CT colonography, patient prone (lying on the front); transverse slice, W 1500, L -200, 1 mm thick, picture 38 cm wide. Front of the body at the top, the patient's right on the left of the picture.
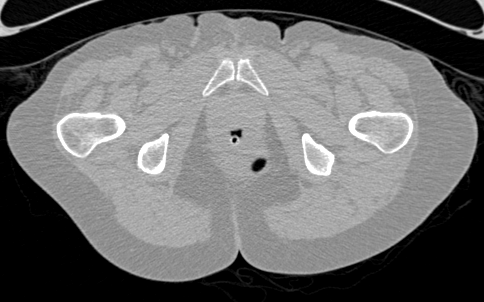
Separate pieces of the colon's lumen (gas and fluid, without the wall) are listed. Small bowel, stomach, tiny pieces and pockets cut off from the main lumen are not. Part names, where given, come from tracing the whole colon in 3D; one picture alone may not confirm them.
In pixels: boxes by their left, top, right and bottom edges, outlines as x,y pairs in turn, points as (x, y).
The slice lies about 15 cm below the iliac crests. Colon lumen: one piece.
| Part | Side | Place | Width | Content |
| --- | --- | --- | --- | --- |
| rectum | near the midline | (l=253, t=160, r=264, b=170) | 0.6 cm | filled with gas |